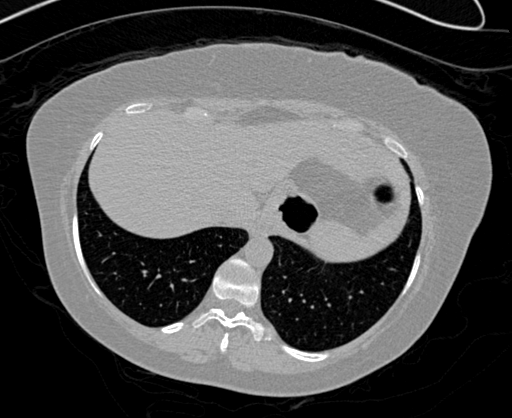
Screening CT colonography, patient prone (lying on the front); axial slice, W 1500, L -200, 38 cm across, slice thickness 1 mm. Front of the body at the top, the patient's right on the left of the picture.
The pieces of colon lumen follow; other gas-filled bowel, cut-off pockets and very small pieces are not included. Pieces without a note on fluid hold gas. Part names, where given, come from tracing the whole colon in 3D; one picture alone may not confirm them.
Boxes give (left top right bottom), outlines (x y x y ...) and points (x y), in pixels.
Level: about 17 cm above the iliac crests. The open lumen of the colon shows in one place.
Left colic (splenic) flexure, on the patient's left, at (375 187 390 201): 0.9 cm wide.
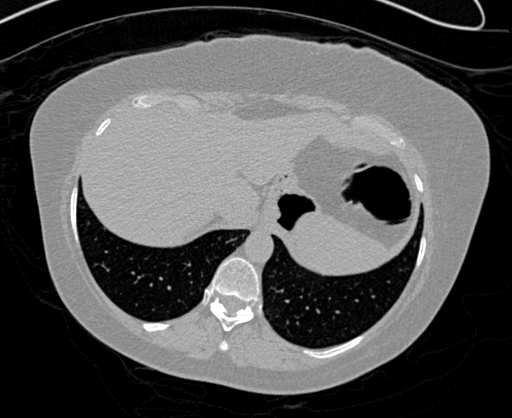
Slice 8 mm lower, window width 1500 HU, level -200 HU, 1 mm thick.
One piece of colon lumen.
Left colic (splenic) flexure, on the patient's left, at (343 167 410 223): 3.4 cm wide.
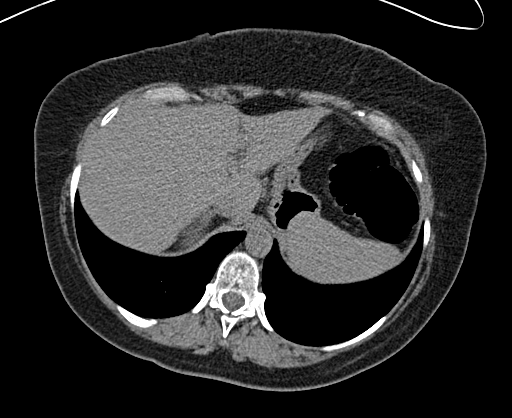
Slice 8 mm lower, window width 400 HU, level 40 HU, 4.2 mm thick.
The open lumen of the colon shows in one place.
Left colic (splenic) flexure, on the patient's left, at outline (370 148 383 152 386 162 376 163 365 171 392 168 403 178 416 201 416 219 397 239 375 234 362 215 344 209 349 203 340 204 337 200 340 194 332 190 331 183 335 180 332 172 341 160): 4.1 cm wide.